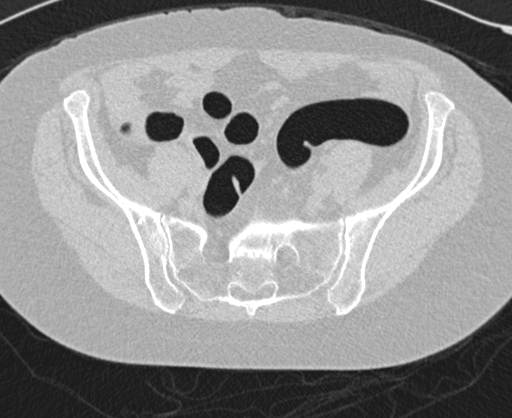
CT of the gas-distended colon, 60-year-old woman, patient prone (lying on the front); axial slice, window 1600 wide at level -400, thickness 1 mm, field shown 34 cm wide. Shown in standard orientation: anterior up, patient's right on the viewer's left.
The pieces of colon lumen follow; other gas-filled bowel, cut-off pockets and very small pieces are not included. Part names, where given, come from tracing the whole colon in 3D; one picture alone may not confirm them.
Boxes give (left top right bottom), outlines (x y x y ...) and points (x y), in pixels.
Level: about 6 cm below the iliac crests. Colon lumen: one piece.
1. Colonic loop, on the patient's left: outline (356 99 398 107 407 120 403 135 384 145 334 137 314 145 304 139 302 145 309 150 307 159 296 166 284 162 277 139 294 112 317 103); 2.9 cm wide; no fluid.